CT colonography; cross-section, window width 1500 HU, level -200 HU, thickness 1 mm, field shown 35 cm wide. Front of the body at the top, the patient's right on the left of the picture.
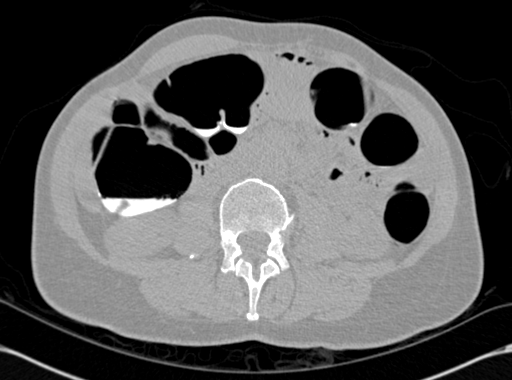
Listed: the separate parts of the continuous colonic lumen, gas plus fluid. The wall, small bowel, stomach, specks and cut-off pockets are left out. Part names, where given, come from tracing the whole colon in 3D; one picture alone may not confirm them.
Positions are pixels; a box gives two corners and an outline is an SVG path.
The fluid lies against the back wall of the bowel, so the patient is supine (lying on the back).
The slice lies about 3 cm above the iliac crests. Colon lumen: 6 pieces.
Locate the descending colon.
On the patient's left, x1=384 y1=192 x2=428 y2=242, 2.9 cm wide, filled with gas.
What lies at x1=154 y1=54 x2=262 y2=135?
Transverse colon near the right colic (hepatic) flexure, 3.8 cm wide, fluid fills about 5%, tagged (840 HU), up to 6 mm deep, fluid at x1=225 y1=123 x2=247 y2=132 and x1=197 y1=127 x2=217 y2=135.
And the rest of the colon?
Ascending colon, on the patient's right, x1=93 y1=129 x2=106 y2=159, 0.6 cm wide, gas-filled, no fluid.
Ascending colon, on the patient's right, x1=95 y1=127 x2=191 y2=216, 4.9 cm wide, 20% of it is fluid, contrast-tagged, about 650 HU, up to 15 mm deep, fluid at x1=101 y1=195 x2=176 y2=216.
Transverse colon, on the patient's left, x1=311 y1=68 x2=363 y2=128, 3.1 cm wide, no fluid.
Transverse colon, on the patient's left, x1=361 y1=114 x2=417 y2=164, 3.4 cm wide, filled with gas.